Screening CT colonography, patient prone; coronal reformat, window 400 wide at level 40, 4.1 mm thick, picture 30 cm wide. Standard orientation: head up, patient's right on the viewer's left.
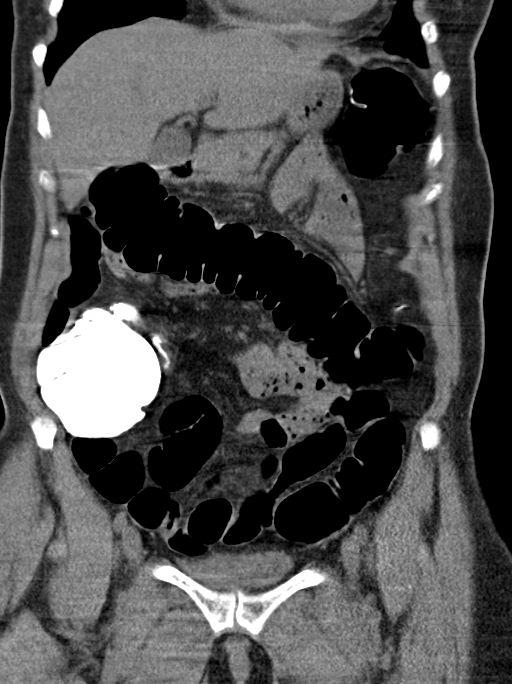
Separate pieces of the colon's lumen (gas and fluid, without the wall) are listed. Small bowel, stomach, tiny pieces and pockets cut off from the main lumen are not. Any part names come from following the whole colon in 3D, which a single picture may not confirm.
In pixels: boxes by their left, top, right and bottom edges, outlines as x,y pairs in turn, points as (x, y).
Colon lumen: 6 pieces.
Cecum, on the patient's right, at (l=37, t=309, r=160, b=440): 6.1 cm wide, fluid-filled, almost no gas, tagged bright, near 830 HU. Transverse colon near the hepatic flexure, across the midline, at outline (140,167,156,177,155,192,165,193,162,203,175,199,177,221,193,206,207,214,215,233,240,227,254,240,280,236,300,261,312,255,324,263,333,274,326,290,338,287,344,295,327,323,349,304,367,325,351,348,354,368,361,365,364,341,388,329,410,369,375,376,359,368,360,376,340,376,329,354,312,350,314,335,294,338,296,318,287,327,277,323,281,299,267,308,267,291,261,297,258,287,252,297,238,293,241,269,231,290,223,290,218,269,212,280,204,278,205,260,196,280,188,278,187,267,181,278,161,271,162,252,152,269,132,267,125,256,129,243,116,249,106,241,114,225,98,223,92,188,99,177,108,186,119,173): 3.2 cm wide, filled with gas. Sigmoid colon, on the patient's left, at (l=276, t=483, r=346, b=540): 2.9 cm wide, gas-filled, no fluid. Sigmoid colon near the descending colon, on the patient's left, at outline (384,422,396,423,402,433,401,439,396,440,400,449,398,465,384,489,366,497,358,507,351,508,343,496,346,490,338,476,342,474,343,464,348,460,355,461,364,471,367,469,366,461,356,454,357,445,369,430): 2.1 cm wide, gas-filled, no fluid. Transverse colon near the left colic (splenic) flexure, on the patient's left, at (l=345, t=70, r=425, b=174): 3.2 cm wide, a trace of fluid. Transverse colon, on the patient's left, at (l=402, t=330, r=416, b=346): 0.6 cm wide, no fluid.